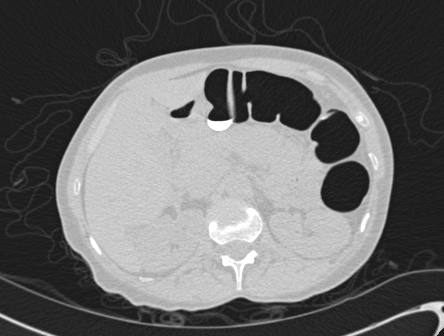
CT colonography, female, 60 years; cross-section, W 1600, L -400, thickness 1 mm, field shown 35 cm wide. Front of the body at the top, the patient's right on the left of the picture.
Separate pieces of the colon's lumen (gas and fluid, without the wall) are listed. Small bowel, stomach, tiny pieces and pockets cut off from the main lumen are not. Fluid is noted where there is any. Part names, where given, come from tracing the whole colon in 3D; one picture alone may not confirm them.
In pixels: boxes by their left, top, right and bottom edges, outlines as x,y pairs in turn, points as (x, y).
Patient supine (face up): fluid settles along the posterior wall.
Height: about 11 cm above the iliac crests. Colon lumen: 4 pieces.
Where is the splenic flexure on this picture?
On the patient's left, (l=311, t=111, r=358, b=162), 3.1 cm wide.
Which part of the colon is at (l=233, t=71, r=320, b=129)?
Transverse colon, 3.1 cm wide.
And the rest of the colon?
Transverse colon, near the midline, (l=205, t=69, r=231, b=130), 1.7 cm wide, about 20% fluid, contrast-tagged, about 1300 HU, up to 9 mm deep, fluid at (l=207, t=119, r=231, b=130).
Descending colon near the splenic flexure, on the patient's left, (l=321, t=162, r=368, b=211), 3.3 cm wide.